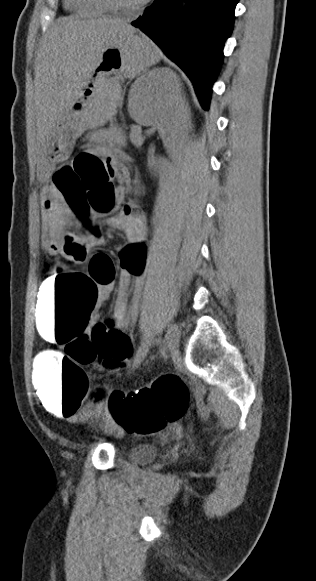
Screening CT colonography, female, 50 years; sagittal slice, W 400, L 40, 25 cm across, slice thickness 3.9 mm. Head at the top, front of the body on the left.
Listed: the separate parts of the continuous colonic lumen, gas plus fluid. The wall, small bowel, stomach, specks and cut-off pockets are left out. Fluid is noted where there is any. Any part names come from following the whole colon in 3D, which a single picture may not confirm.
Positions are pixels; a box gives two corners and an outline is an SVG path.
Patient prone (face down): fluid settles along the anterior wall.
The plane lies 3 cm left of the midline. The open lumen of the colon shows in 3 places.
Sigmoid colon at x1=32 y1=356 x2=87 y2=416: 3.8 cm wide, about 60% fluid, contrast-tagged, about 360 HU, up to 26 mm deep, fluid at x1=32 y1=356 x2=64 y2=416. Transverse colon at x1=36 y1=274 x2=95 y2=343: 4.2 cm wide, 35% of it is fluid, contrast-tagged, about 460 HU, up to 17 mm deep, fluid at x1=36 y1=274 x2=57 y2=343. Sigmoid colon at outline M164 377H173L184 386L187 397L184 411L171 420L161 411L164 424L154 430H128L113 414L110 406L112 396L120 393L125 404L129 396L135 398L141 390H151L153 384Z: 2.8 cm wide.